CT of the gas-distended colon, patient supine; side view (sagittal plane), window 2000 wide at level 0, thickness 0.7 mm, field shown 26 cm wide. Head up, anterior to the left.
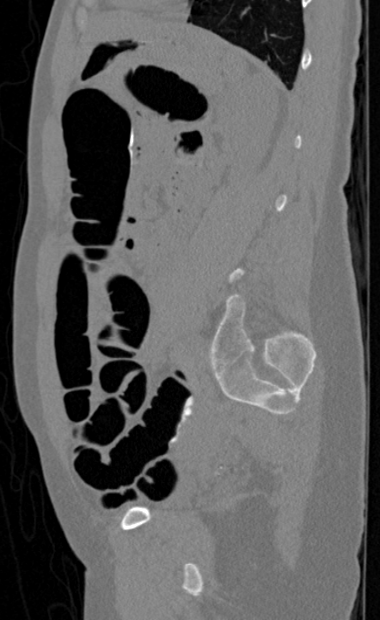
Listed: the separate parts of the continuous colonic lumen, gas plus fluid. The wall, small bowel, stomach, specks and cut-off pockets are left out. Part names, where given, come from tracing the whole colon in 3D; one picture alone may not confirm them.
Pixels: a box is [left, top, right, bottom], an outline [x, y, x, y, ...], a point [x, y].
The plane lies 4 cm left of the midline. The open lumen of the colon shows in 4 places.
Transverse colon at [62, 89, 133, 245]: 4.6 cm wide, a little fluid, tagged bright, near 490 HU, up to 5 mm deep, fluid at [127, 129, 133, 157]. Sigmoid colon at outline [167, 378, 175, 380, 189, 394, 182, 402, 173, 435, 166, 442, 166, 451, 145, 462, 130, 483, 101, 489, 86, 482, 74, 463, 81, 450, 94, 450, 99, 454, 99, 461, 108, 466, 112, 460, 111, 450, 123, 438, 128, 438, 134, 427, 146, 426, 143, 415, 152, 407, 153, 398, 158, 396]: 2.3 cm wide, gas, with bright residue at its wall. Transverse colon at [86, 249, 105, 259]: 0.8 cm wide, gas-filled, no fluid. Descending colon near the left colic (splenic) flexure at outline [149, 66, 170, 71, 177, 75, 179, 80, 191, 84, 205, 99, 206, 109, 202, 114, 194, 119, 171, 118, 169, 111, 162, 114, 138, 100, 128, 87, 126, 77, 130, 73, 133, 75, 139, 67]: 2.7 cm wide, no fluid.